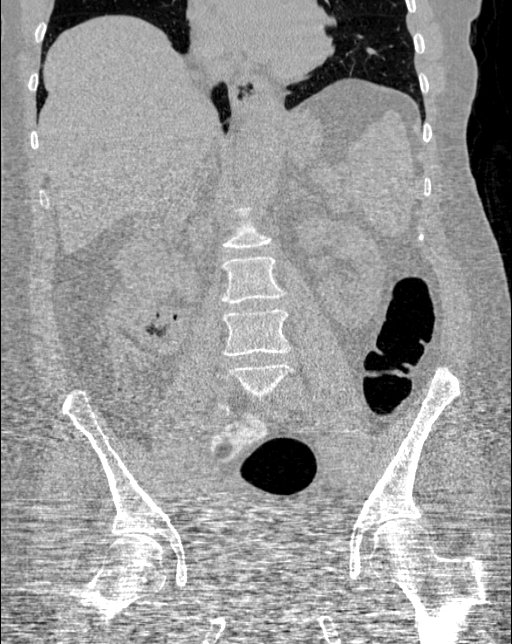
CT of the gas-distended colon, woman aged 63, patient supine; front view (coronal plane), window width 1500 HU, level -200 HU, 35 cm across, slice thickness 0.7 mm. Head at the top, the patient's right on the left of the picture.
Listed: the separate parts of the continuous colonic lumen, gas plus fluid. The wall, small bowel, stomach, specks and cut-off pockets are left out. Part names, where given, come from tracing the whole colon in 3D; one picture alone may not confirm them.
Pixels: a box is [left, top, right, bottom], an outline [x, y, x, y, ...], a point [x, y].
Colon lumen: 3 pieces.
| Part | Side | Place | Width | Content |
| --- | --- | --- | --- | --- |
| loop of colon | near the midline | [241, 438, 315, 494] | 3.8 cm | filled with gas |
| loop of colon | on the patient's left | [363, 374, 410, 414] | 2.3 cm | no fluid |
| loop of colon | on the patient's left | outline [410, 278, 420, 279, 427, 289, 434, 317, 430, 339, 427, 342, 419, 338, 423, 349, 414, 364, 405, 361, 400, 364, 407, 369, 406, 373, 390, 365, 388, 369, 366, 369, 366, 357, 371, 351, 380, 356, 385, 354, 377, 346, 377, 340, 387, 320, 387, 310, 394, 298, 393, 290, 398, 282] | 3.1 cm | gas-filled, no fluid |